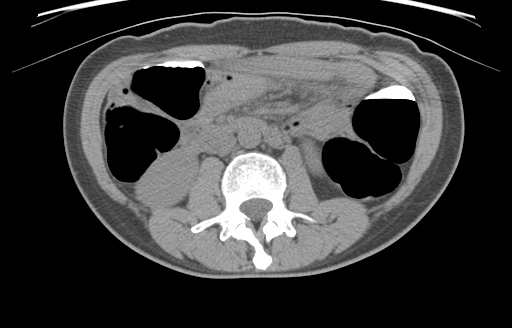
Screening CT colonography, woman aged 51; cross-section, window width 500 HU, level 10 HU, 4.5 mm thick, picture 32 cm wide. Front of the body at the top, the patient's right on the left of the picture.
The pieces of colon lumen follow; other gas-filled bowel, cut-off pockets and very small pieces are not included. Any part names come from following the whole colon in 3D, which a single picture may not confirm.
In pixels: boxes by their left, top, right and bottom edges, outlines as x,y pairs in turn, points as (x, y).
Position: prone, as the fluid layers on the anterior side.
The slice lies about 7 cm above the top of the iliac crests. The open lumen of the colon shows in 4 places.
1. Hepatic flexure running into the ascending colon, on the patient's right: outline (124,109,164,119,177,130,175,141,166,150,161,150,152,140,149,142,154,157,131,180,117,177,108,157,107,129,109,127,120,131,127,125,125,121,110,117,115,111); 2.6 cm wide; gas-filled, no fluid.
2. Hepatic flexure, on the patient's right: (l=135, t=62, r=203, b=118); 3.0 cm wide; about 10% fluid, tagged (690 HU), up to 6 mm deep, fluid at (l=155, t=62, r=202, b=70).
3. Descending colon, on the patient's left: (l=324, t=139, r=399, b=196); 2.7 cm wide; filled with gas.
4. Transverse colon, on the patient's left: (l=353, t=86, r=418, b=161); 3.6 cm wide; about 15% fluid, tagged (1500 HU), up to 10 mm deep, fluid at (l=365, t=86, r=414, b=101).